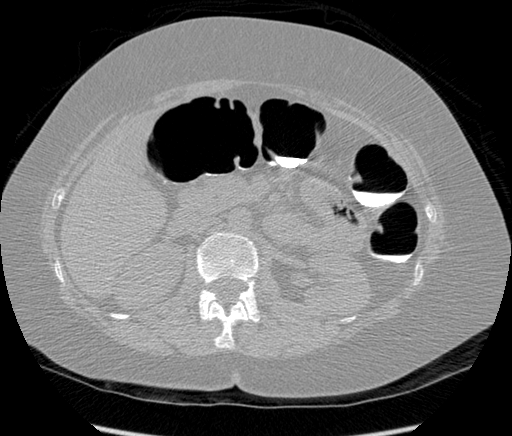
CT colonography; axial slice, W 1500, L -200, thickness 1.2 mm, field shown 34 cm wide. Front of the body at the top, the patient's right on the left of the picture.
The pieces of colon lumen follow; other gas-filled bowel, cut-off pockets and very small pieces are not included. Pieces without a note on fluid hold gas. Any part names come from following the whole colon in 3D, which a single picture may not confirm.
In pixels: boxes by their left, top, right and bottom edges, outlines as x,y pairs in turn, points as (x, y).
The fluid lies against the back wall of the bowel, so the patient is supine.
The slice lies about 8 cm above the top of the iliac crests. 4 separate pieces of colon lumen.
| Part | Side | Place | Width | Content |
| --- | --- | --- | --- | --- |
| right colic (hepatic) flexure | near the midline | (l=148, t=97, r=257, b=181) | 4.6 cm | gas, with bright residue at its wall |
| transverse colon | on the patient's left | (l=260, t=99, r=324, b=167) | 3.3 cm | 10% of it is fluid, tagged bright, near 3070 HU, up to 9 mm deep, fluid at (l=276, t=155, r=306, b=167) |
| transverse colon | on the patient's left | (l=354, t=145, r=406, b=206) | 2.6 cm | about 25% fluid, tagged (1640 HU), up to 12 mm deep, fluid at (l=354, t=189, r=401, b=206) |
| descending colon | on the patient's left | (l=371, t=203, r=416, b=262) | 2.3 cm | fluid fills about 10%, tagged bright, near 940 HU, up to 7 mm deep, fluid at (l=372, t=252, r=410, b=262) |